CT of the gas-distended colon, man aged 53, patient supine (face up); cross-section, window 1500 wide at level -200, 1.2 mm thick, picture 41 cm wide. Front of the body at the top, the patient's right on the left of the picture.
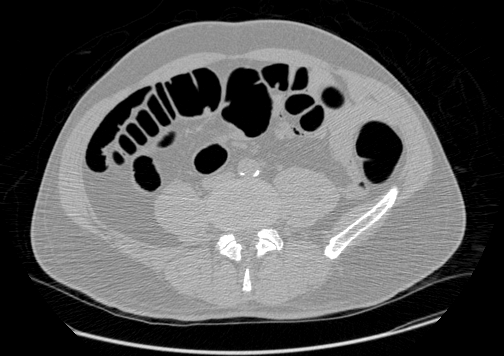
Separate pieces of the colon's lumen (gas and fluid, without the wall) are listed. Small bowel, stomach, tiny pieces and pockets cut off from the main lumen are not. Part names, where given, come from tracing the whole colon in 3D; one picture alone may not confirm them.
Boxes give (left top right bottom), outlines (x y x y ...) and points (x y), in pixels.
Height: about 1 cm below the iliac crests. 9 separate pieces of colon lumen.
Colonic loop, on the patient's right, at (119 135 135 153): 0.9 cm wide, gas only. Colonic loop, on the patient's right, at outline (129 124 134 124 145 137 146 140 142 144 137 142 127 131 127 126): 0.8 cm wide, filled with gas. Colonic loop, on the patient's right, at outline (140 111 145 111 155 123 158 131 154 135 150 135 139 123 137 116): 1.1 cm wide, gas-filled, no fluid. Colonic loop, on the patient's right, at outline (153 95 169 120 169 123 163 125 149 107 148 102): 0.8 cm wide, gas-filled, no fluid. Colonic loop, on the patient's right, at (156 83 174 118): 0.6 cm wide, no fluid. Colonic loop, on the patient's right, at (165 68 220 115): 2.3 cm wide, gas only. Colonic loop, near the midline, at (222 68 271 136): 3.3 cm wide, filled with gas. Colonic loop, on the patient's left, at (322 88 342 106): 1.4 cm wide, filled with gas. Colonic loop, on the patient's left, at (356 122 401 182): 3.0 cm wide, gas-filled, no fluid.